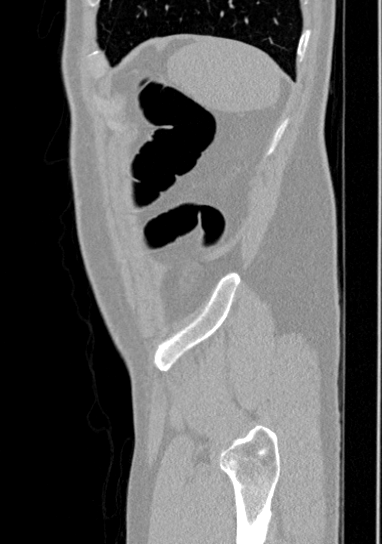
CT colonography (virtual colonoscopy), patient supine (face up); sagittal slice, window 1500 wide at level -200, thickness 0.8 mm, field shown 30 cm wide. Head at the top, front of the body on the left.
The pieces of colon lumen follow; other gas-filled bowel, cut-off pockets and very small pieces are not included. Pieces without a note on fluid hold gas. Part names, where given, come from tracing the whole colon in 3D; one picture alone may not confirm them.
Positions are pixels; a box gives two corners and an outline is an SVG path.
The plane lies 11 cm left of the midline. 2 separate pieces of colon lumen.
1. Colonic loop: outline M150 83L160 84L162 89L172 88L197 103L212 116L215 128L195 164L184 173H175L174 181L159 191L155 199L139 205L134 182L141 180L134 176L133 162L144 144L153 140L156 130L174 127L155 124L145 116L139 98Z; 3.6 cm wide.
2. Colonic loop: outline M185 204L209 206L220 213L224 223L218 238L212 243H205L206 234L202 226V214L198 210L197 222L188 232L178 235L161 246H150L145 235L147 223Z; 2.2 cm wide.